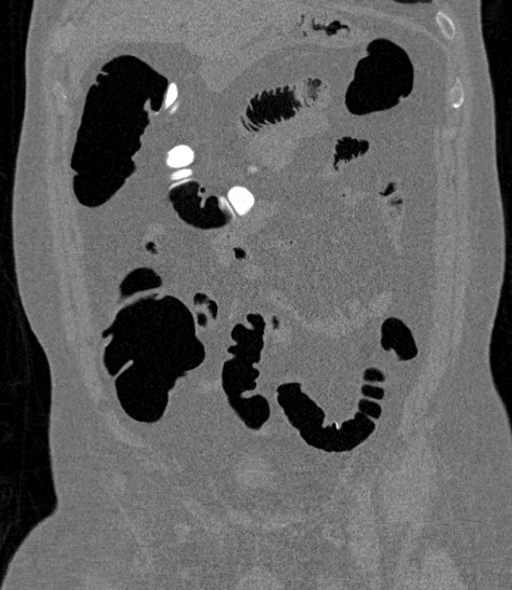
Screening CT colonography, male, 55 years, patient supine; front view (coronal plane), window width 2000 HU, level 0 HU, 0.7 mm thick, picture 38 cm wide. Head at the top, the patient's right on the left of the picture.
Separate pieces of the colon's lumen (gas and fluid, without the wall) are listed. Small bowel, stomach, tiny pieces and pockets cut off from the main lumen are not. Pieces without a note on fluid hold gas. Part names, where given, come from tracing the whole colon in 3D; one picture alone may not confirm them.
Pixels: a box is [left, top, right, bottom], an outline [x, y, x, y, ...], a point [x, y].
Colon lumen: 12 pieces.
Right colic (hepatic) flexure running into the ascending colon, on the patient's right, at outline [121, 56, 137, 58, 167, 82, 157, 110, 152, 108, 149, 96, 143, 102, 147, 123, 138, 136, 139, 147, 130, 156, 132, 172, 105, 201, 86, 205, 75, 193, 74, 177, 79, 174, 71, 165, 78, 131, 91, 86, 100, 83, 99, 74, 108, 75, 103, 67]: 4.5 cm wide. Cecum near the ascending colon, on the patient's right, at outline [168, 296, 187, 308, 194, 337, 204, 354, 198, 365, 176, 376, 166, 392, 167, 400, 158, 419, 137, 420, 123, 408, 116, 387, 118, 376, 134, 360, 128, 359, 114, 374, 110, 373, 104, 360, 114, 335, 110, 332, 104, 337, 103, 333, 123, 308, 148, 298, 156, 301]: 5.2 cm wide. Cecum-ascending junction, on the patient's right, at [121, 269, 160, 295]: 1.6 cm wide. Right colic (hepatic) flexure, on the patient's right, at [165, 83, 177, 106]: 0.8 cm wide, fluid-filled, almost no gas, contrast-tagged, about 1750 HU. Transverse colon near the right colic (hepatic) flexure, on the patient's right, at [167, 146, 193, 166]: 1.5 cm wide, filled with fluid, tagged (1680 HU). Transverse colon, on the patient's right, at outline [180, 169, 190, 169, 191, 173, 186, 178, 196, 180, 200, 188, 203, 188, 196, 193, 200, 197, 200, 208, 205, 206, 207, 198, 214, 196, 221, 211, 221, 198, 226, 200, 233, 187, 245, 188, 252, 195, 253, 204, 247, 213, 226, 217, 220, 226, 195, 226, 180, 216, 174, 206, 175, 202, 170, 197, 173, 190, 171, 184, 177, 180, 171, 175]: 1.9 cm wide, 45% of it is fluid, contrast-tagged, about 1070 HU, fluid at [171, 169, 200, 192] and [221, 187, 253, 215]. Sigmoid colon, near the midline, at outline [250, 314, 262, 318, 262, 346, 258, 360, 251, 363, 251, 367, 258, 372, 253, 380, 255, 385, 244, 389, 239, 396, 248, 399, 258, 395, 266, 401, 267, 418, 257, 427, 245, 423, 231, 405, 222, 377, 225, 362, 236, 356, 228, 351, 231, 346, 238, 344, 232, 337, 233, 329, 237, 325, 252, 331, 255, 328, 247, 318]: 2.4 cm wide. Sigmoid colon, on the patient's left, at outline [291, 383, 299, 384, 300, 392, 322, 411, 322, 428, 330, 428, 334, 424, 339, 430, 344, 422, 354, 420, 356, 413, 362, 412, 359, 408, 361, 400, 376, 403, 380, 410, 377, 418, 364, 413, 373, 424, 371, 432, 349, 450, 329, 451, 308, 443, 300, 429, 289, 420, 278, 400, 278, 387]: 2.2 cm wide. Splenic flexure running into the transverse colon, on the patient's left, at [346, 40, 412, 114]: 3.8 cm wide. Sigmoid colon, on the patient's left, at [362, 386, 382, 398]: 0.8 cm wide. Sigmoid colon, on the patient's left, at [365, 370, 382, 380]: 0.8 cm wide. Sigmoid-descending junction, on the patient's left, at [381, 318, 416, 359]: 1.9 cm wide.